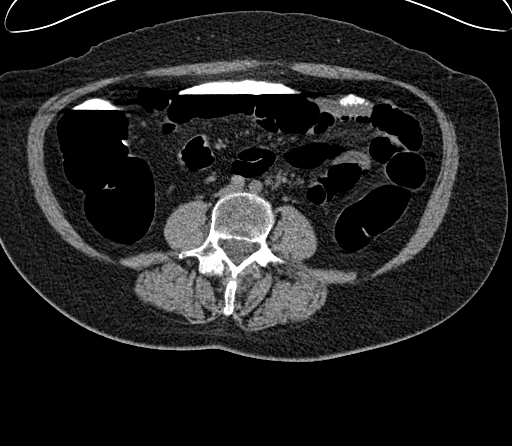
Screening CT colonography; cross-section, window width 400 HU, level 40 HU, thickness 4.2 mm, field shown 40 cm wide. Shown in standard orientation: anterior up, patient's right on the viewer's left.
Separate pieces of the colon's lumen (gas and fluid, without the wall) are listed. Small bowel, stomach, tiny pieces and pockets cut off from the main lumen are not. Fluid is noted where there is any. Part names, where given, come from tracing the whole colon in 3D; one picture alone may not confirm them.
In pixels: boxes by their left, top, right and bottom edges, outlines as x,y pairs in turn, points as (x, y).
The fluid lies against the anterior wall of the bowel, so the patient is prone (lying on the front).
The slice lies about 2 cm above the iliac crests. The open lumen of the colon shows in 5 places.
1. Loop of colon, on the patient's right: outline (90,100,104,101,120,114,124,133,119,141,126,149,125,156,142,161,150,175,152,215,145,231,132,240,122,241,104,234,90,220,85,208,88,196,113,191,117,185,110,185,107,180,86,192,66,173,67,159,58,126,74,107); 4.7 cm wide; fluid fills about 5%, tagged bright, near 720 HU, up to 9 mm deep, fluid at (l=72, t=100, r=115, b=111).
2. Loop of colon, across the midline: outline (244,81,281,85,296,92,316,108,316,119,304,131,284,130,276,116,256,113,256,101,251,112,232,110,216,115,193,115,176,105,175,100,184,90,209,83); 2.7 cm wide; 30% of it is fluid, tagged bright, near 670 HU, up to 12 mm deep, fluid at (l=180, t=81, r=296, b=96).
3. Loop of colon, on the patient's left: (l=290, t=148, r=324, b=165); 1.3 cm wide.
4. Loop of colon, on the patient's left: outline (380,188,394,188,401,191,404,196,401,211,389,225,375,233,368,232,365,226,360,224,362,233,359,238,360,246,353,249,343,246,336,235,336,227,343,212); 2.9 cm wide.
5. Loop of colon, on the patient's left: (l=388, t=154, r=423, b=186); 2.4 cm wide.